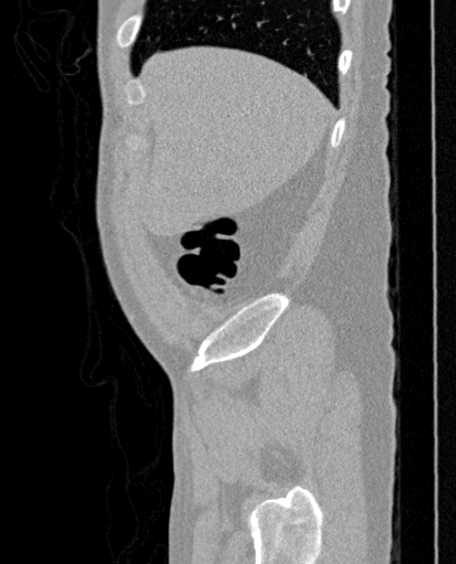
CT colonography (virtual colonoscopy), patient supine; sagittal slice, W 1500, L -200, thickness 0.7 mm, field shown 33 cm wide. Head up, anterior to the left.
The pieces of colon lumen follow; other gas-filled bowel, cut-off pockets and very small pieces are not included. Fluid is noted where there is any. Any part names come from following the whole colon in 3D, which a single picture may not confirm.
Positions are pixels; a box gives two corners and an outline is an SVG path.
The plane lies 13 cm right of the midline. One piece of colon lumen.
Hepatic flexure running into the ascending colon at x1=178 y1=219 x2=239 y2=287: 2.4 cm wide.